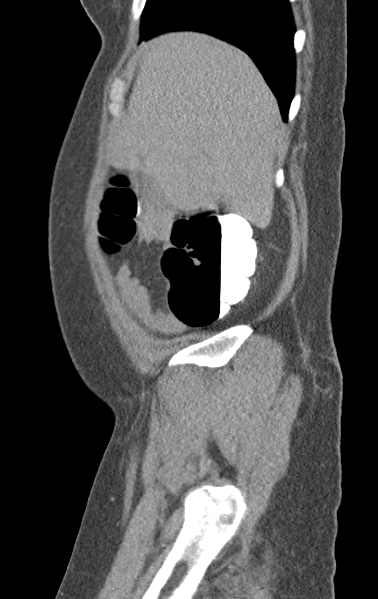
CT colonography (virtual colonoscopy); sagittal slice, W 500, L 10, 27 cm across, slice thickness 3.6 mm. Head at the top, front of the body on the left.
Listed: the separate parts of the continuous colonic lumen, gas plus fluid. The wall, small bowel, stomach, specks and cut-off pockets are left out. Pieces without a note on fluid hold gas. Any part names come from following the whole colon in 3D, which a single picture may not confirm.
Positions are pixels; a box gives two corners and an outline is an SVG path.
Patient supine (lying on the back): fluid settles along the posterior wall.
The plane lies 12 cm right of the midline. 3 separate pieces of colon lumen.
1. Transverse colon near the hepatic flexure: x1=100 y1=215 x2=133 y2=243; 1.7 cm wide.
2. Transverse colon near the hepatic flexure: x1=103 y1=189 x2=138 y2=216; 1.8 cm wide; almost all gas.
3. Ascending colon near the cecum: x1=162 y1=216 x2=256 y2=325; 4.0 cm wide; fluid fills about 40%, contrast-tagged, about 830 HU, up to 30 mm deep, fluid at x1=215 y1=216 x2=256 y2=317.